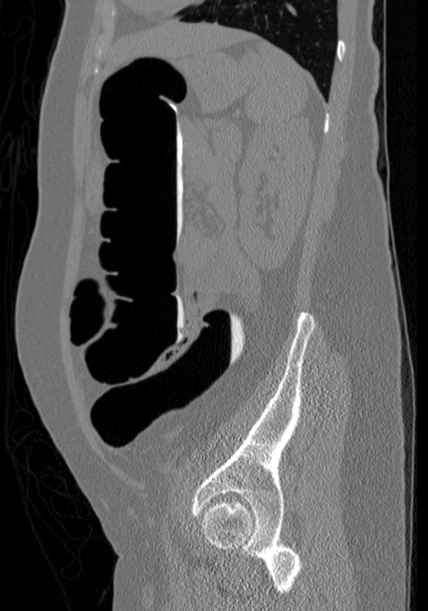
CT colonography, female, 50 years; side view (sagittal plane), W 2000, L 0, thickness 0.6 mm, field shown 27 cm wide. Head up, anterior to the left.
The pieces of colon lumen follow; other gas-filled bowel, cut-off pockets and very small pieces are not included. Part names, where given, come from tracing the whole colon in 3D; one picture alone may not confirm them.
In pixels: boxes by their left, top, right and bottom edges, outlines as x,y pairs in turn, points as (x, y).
Patient supine: fluid settles along the back wall.
The plane lies 7 cm left of the midline. The open lumen of the colon shows in 3 places.
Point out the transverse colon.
(l=70, t=279, r=103, b=345), 2.0 cm wide, gas-filled, no fluid; (l=85, t=57, r=185, b=383), 4.5 cm wide, 5% of it is fluid, tagged (810 HU), up to 4 mm deep, fluid at (l=176, t=121, r=182, b=240) and (l=174, t=295, r=183, b=341).
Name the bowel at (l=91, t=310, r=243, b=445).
Sigmoid colon near the descending colon, 3.2 cm wide, 5% of it is fluid, tagged (680 HU), up to 9 mm deep, fluid at (l=229, t=315, r=243, b=363).